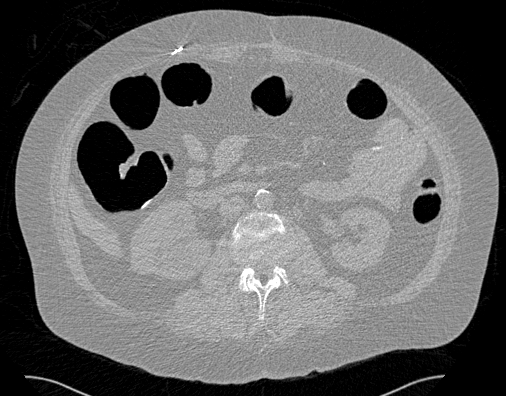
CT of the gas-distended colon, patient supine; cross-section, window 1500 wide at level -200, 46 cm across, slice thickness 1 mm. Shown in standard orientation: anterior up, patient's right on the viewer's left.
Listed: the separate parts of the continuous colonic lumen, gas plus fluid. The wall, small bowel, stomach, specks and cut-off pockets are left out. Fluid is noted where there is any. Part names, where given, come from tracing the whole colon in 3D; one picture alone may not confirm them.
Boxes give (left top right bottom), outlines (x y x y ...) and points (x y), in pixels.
The slice lies about 6 cm above the top of the iliac crests. Colon lumen: 8 pieces.
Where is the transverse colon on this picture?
On the patient's right, (110 76 159 129), 4.1 cm wide; on the patient's right, (161 63 211 105), 3.6 cm wide; transverse colon running into the right colic (hepatic) flexure, on the patient's right, (164 155 172 168), 0.5 cm wide; near the midline, outline (273 76 281 79 284 96 287 101 290 98 290 102 286 109 280 114 275 115 269 114 255 104 251 97 255 88), 2.7 cm wide; on the patient's left, (347 79 386 118), 3.2 cm wide.
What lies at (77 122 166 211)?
Right colic (hepatic) flexure running into the ascending colon, 4.2 cm wide, gas, with bright residue at its wall.
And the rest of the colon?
Descending colon, on the patient's left, (413 194 440 222), 2.2 cm wide.
Descending colon, on the patient's left, (422 180 434 187), 0.7 cm wide.